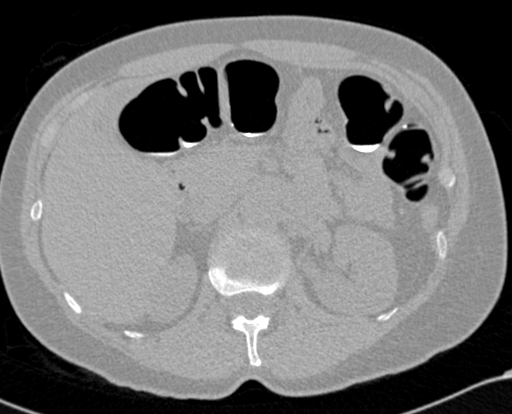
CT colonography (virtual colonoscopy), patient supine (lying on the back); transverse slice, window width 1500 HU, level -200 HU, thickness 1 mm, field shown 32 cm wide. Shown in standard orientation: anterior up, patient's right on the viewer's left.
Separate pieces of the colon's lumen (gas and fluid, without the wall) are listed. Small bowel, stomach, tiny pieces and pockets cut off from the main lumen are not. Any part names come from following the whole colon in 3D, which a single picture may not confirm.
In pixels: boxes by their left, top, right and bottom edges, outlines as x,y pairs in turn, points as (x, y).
The slice lies about 10 cm above the iliac crests. The open lumen of the colon shows in 5 places.
1. Hepatic flexure running into the ascending colon, on the patient's right: outline (207,67,216,74,219,125,212,125,204,115,199,120,205,128,204,136,188,141,179,135,178,148,169,156,147,155,132,146,119,126,125,107,146,88,166,79,174,81,179,94,187,97,180,81,187,72,194,73,203,94,205,88,198,71); 3.7 cm wide; under 5% fluid, tagged (340 HU), up to 4 mm deep, fluid at (l=148, t=150, r=175, b=156).
2. Transverse colon near the hepatic flexure, near the midline: (l=226, t=60, r=278, b=131); 3.0 cm wide; gas-filled; some tagged residue lies along the wall.
3. Transverse colon, on the patient's left: outline (353,76,366,77,379,84,387,96,383,102,386,113,395,101,402,109,400,117,386,130,378,146,369,151,352,147,347,136,349,119,341,105,339,87,345,79); 2.7 cm wide; about 5% fluid, tagged (1630 HU), up to 6 mm deep, fluid at (l=351, t=143, r=378, b=151).
4. Descending colon, on the patient's left: outline (409,130,423,130,426,133,432,157,429,152,424,153,419,161,425,164,427,169,397,182,385,172,383,163,384,159,392,160,396,156,396,150,389,147,393,139,399,133); 1.9 cm wide; gas-filled, no fluid.
5. Descending colon, on the patient's left: (l=407, t=185, r=426, b=200); 0.6 cm wide; no fluid.
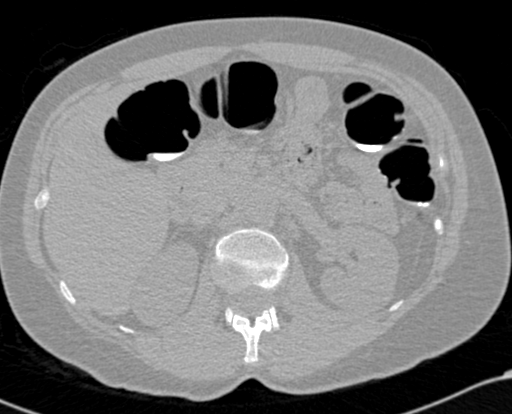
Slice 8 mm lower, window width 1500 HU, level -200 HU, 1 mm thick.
Colon lumen: 6 pieces.
1. Ascending colon near the hepatic flexure, on the patient's right: (l=105, t=80, r=199, b=160); 4.0 cm wide; fluid fills about 5%, tagged (660 HU), up to 6 mm deep, fluid at (l=151, t=151, r=183, b=160).
2. Transverse colon, on the patient's right: (l=201, t=79, r=217, b=117); 1.0 cm wide; no fluid.
3. Transverse colon near the hepatic flexure, near the midline: (l=224, t=62, r=276, b=127); 3.0 cm wide; gas only.
4. Transverse colon near the splenic flexure, on the patient's left: (l=344, t=83, r=369, b=102); 0.9 cm wide; filled with gas.
5. Transverse colon, on the patient's left: (l=346, t=94, r=403, b=150); 2.8 cm wide; 10% of it is fluid, tagged (1840 HU), up to 6 mm deep, fluid at (l=355, t=141, r=382, b=150).
6. Descending colon, on the patient's left: (l=379, t=146, r=433, b=200); 2.2 cm wide; filled with gas.
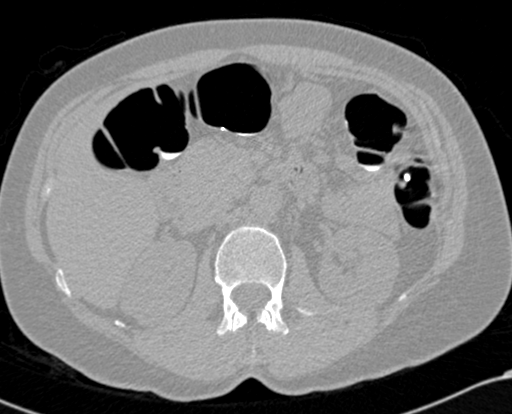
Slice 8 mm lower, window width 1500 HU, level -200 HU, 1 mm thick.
6 separate pieces of colon lumen.
1. Ascending colon, on the patient's right: outline (99,130,101,131,112,147,112,149,122,161,124,165,123,167,119,168,108,166,102,163,96,156,93,148,93,141,95,135); 1.1 cm wide; gas only.
2. Ascending colon near the hepatic flexure, on the patient's right: (l=104, t=85, r=187, b=169); 3.5 cm wide; a little fluid, tagged bright, near 660 HU, up to 6 mm deep, fluid at (l=160, t=149, r=180, b=158).
3. Transverse colon near the hepatic flexure, near the midline: (l=197, t=64, r=270, b=136); 4.0 cm wide; a trace of fluid.
4. Transverse colon, on the patient's left: (l=345, t=95, r=405, b=151); 2.8 cm wide; no fluid.
5. Transverse colon, on the patient's left: (l=357, t=152, r=382, b=170); 1.0 cm wide; fluid fills about 35%, tagged (600 HU), up to 5 mm deep, fluid at (l=360, t=163, r=380, b=170).
6. Descending colon, on the patient's left: outline (410,167,425,168,428,174,428,178,425,180,427,186,426,195,407,205,408,208,429,207,427,223,422,227,414,226,407,221,402,208,404,205,397,200,395,194,396,186,400,190,403,190,411,180); 1.3 cm wide; gas-filled, no fluid.